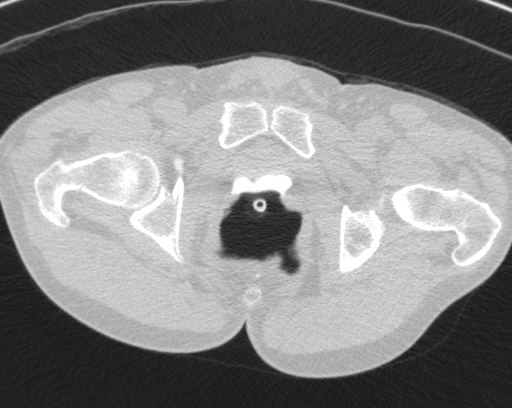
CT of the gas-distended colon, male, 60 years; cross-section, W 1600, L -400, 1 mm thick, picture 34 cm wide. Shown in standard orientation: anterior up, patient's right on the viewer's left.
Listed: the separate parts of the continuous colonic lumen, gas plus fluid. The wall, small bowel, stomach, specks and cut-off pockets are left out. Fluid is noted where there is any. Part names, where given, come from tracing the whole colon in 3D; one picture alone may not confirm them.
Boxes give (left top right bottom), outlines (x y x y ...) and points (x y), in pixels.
Position: prone, as the fluid layers on the front side.
The slice lies about 17 cm below the top of the iliac crests. Colon lumen: one piece.
Rectum, near the midline, at outline (266 175 286 178 286 187 277 193 276 201 287 214 297 213 300 218 292 242 285 246 289 258 297 265 290 271 292 267 283 265 281 250 262 257 239 256 225 251 221 225 242 196 233 192 235 181 240 177 255 181): 3.9 cm wide, about 20% fluid, contrast-tagged, about 590 HU, up to 17 mm deep, fluid at (233 175 286 200).
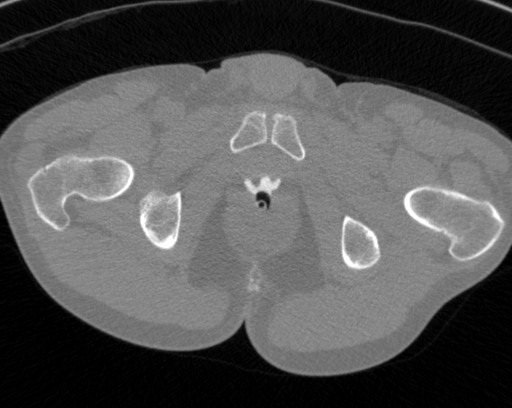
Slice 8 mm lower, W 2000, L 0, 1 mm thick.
The open lumen of the colon shows in one place.
Rectum, near the midline, at (255 177 270 202): 0.8 cm wide, filled with fluid, tagged (680 HU).